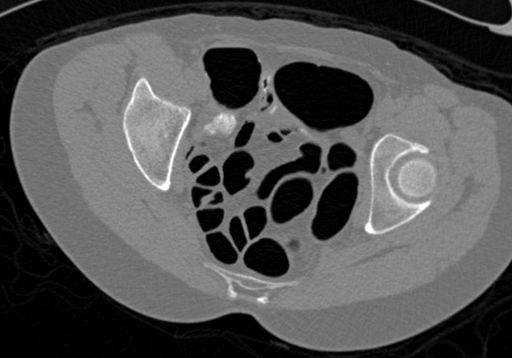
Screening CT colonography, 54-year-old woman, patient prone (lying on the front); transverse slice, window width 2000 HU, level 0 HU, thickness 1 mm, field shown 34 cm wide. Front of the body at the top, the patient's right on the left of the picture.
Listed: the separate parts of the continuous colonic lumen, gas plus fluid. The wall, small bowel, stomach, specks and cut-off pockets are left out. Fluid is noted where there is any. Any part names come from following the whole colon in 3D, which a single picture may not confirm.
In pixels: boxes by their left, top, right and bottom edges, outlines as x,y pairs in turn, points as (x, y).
The slice lies about 12 cm below the top of the iliac crests. 5 separate pieces of colon lumen.
Cecum, near the midline, at (l=204, t=45, r=260, b=107): 3.2 cm wide. Rectum, near the midline, at (l=244, t=239, r=288, b=275): 2.2 cm wide. Sigmoid colon, on the patient's left, at (l=272, t=179, r=312, b=222): 2.1 cm wide. Transverse colon, on the patient's left, at (l=275, t=62, r=372, b=129): 4.0 cm wide. Sigmoid colon, on the patient's left, at outline (344,173,353,174,357,181,356,194,350,212,340,229,329,237,319,238,312,228,318,203,328,185): 2.1 cm wide.